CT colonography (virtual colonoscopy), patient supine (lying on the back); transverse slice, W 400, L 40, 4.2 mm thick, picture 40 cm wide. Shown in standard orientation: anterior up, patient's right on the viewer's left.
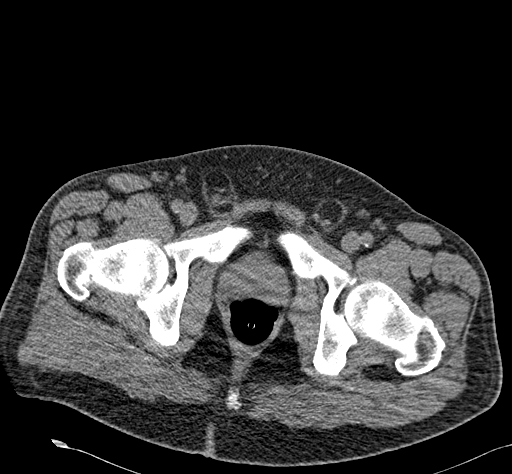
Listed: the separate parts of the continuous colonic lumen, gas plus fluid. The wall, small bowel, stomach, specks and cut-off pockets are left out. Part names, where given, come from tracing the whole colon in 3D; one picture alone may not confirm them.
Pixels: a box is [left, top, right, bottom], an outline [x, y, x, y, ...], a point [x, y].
Level: about 16 cm below the top of the iliac crests. One piece of colon lumen.
1. Rectum, near the midline: [232, 302, 276, 341]; 3.0 cm wide; gas only.